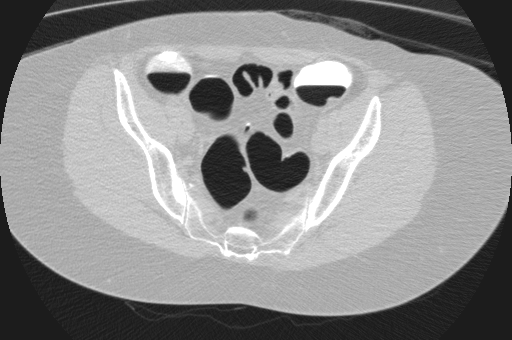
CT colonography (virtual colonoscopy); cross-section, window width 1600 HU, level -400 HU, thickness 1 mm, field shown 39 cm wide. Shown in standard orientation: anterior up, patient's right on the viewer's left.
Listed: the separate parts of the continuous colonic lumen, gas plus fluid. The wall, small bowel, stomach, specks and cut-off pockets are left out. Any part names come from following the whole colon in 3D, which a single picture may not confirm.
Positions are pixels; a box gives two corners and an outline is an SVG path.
Patient prone (face down): fluid settles along the anterior wall.
Height: about 8 cm below the iliac crests. 5 separate pieces of colon lumen.
| Part | Side | Place | Width | Content |
| --- | --- | --- | --- | --- |
| cecum | on the patient's right | x1=146 y1=52 x2=190 y2=92 | 3.0 cm | fluid fills about 55%, tagged (330 HU), up to 18 mm deep, fluid at x1=146 y1=52 x2=190 y2=74 |
| sigmoid colon | on the patient's right | x1=190 y1=79 x2=232 y2=117 | 2.6 cm | gas-filled, no fluid |
| upper rectum or lowest sigmoid colon | near the midline | x1=202 y1=137 x2=250 y2=207 | 3.0 cm | gas-filled, no fluid |
| sigmoid colon | near the midline | outline M256 133L263 134L278 145L281 162L297 153L306 156L308 168L299 182L283 190H275L257 179L251 168L247 151V143Z | 2.4 cm | gas only |
| sigmoid colon | on the patient's left | x1=295 y1=62 x2=345 y2=105 | 2.8 cm | fluid fills about 65%, tagged (1190 HU), up to 21 mm deep, fluid at x1=295 y1=62 x2=345 y2=88 |